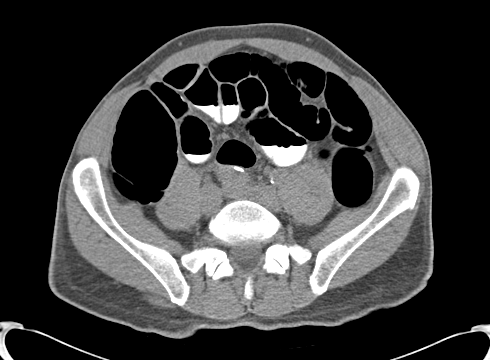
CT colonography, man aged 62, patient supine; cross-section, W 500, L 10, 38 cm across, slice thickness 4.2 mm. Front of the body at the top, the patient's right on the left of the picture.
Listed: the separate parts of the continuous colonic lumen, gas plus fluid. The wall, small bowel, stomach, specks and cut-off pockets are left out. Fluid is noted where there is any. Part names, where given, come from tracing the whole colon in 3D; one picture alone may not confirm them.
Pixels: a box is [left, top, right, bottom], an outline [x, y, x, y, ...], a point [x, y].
The slice lies about 4 cm below the top of the iliac crests. Colon lumen: 2 pieces.
1. Cecum, on the patient's right: [113, 91, 176, 202]; 4.7 cm wide.
2. Junction of the sigmoid and descending colon, on the patient's left: [333, 150, 371, 205]; 3.1 cm wide.